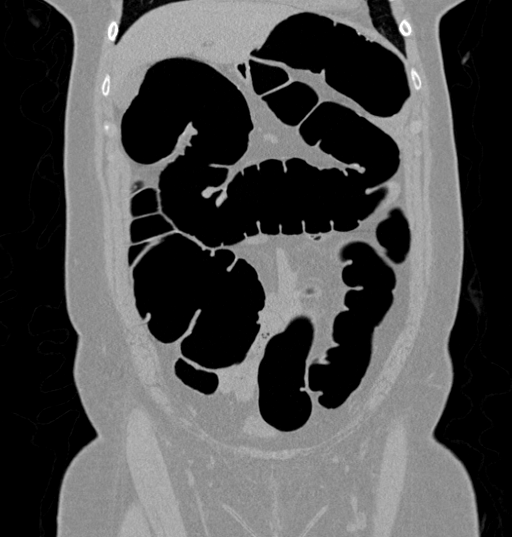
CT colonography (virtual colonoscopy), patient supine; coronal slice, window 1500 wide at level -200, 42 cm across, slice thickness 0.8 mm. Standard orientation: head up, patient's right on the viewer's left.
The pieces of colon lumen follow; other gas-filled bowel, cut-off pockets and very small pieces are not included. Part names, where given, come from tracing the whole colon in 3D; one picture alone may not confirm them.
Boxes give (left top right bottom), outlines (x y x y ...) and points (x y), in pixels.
Colon lumen: 11 pieces.
1. Transverse colon, across the midline: outline (170 58 208 65 235 86 248 109 252 128 242 155 232 164 207 165 227 170 221 183 200 192 208 199 221 190 217 208 238 173 243 176 254 165 259 171 271 159 281 162 284 173 293 158 319 171 364 173 357 162 324 151 321 138 311 145 300 133 323 102 350 109 395 143 395 172 364 189 366 195 382 189 382 198 349 230 335 229 330 219 329 230 307 232 302 219 300 233 283 233 279 223 272 234 262 232 257 219 257 233 244 231 235 243 211 247 179 229 162 210 160 175 192 146 197 129 189 121 167 155 141 163 126 151 121 126 148 70); 5.5 cm wide; gas only.
2. Ascending colon, on the patient's right: (129 243 146 263); 0.8 cm wide; no fluid.
3. Ascending colon, on the patient's right: (131 189 157 215); 1.8 cm wide; gas only.
4. Ascending colon, on the patient's right: outline (155 214 162 216 169 223 172 229 133 242 131 238 132 222 135 219); 1.8 cm wide; filled with gas.
5. Cecum near the ascending colon, on the patient's right: (133 234 264 367); 6.2 cm wide; gas-filled, no fluid.
6. Transverse colon, near the midline: outline (249 60 282 69 287 75 287 80 261 94 257 94 253 86); 2.0 cm wide; gas only.
7. Descending colon running into the left colic (splenic) flexure, on the patient's left: outline (303 13 330 19 333 26 348 26 401 61 409 94 396 112 387 116 371 113 328 84 324 67 314 72 251 54 263 46 280 22); 4.9 cm wide; gas only.
8. Sigmoid colon, on the patient's left: (258 319 312 431); 3.7 cm wide; gas only.
9. Transverse colon, on the patient's left: outline (294 82 308 86 316 95 317 100 297 124 291 125 283 122 262 97); 3.0 cm wide; filled with gas.
10. Sigmoid colon, on the patient's left: outline (353 243 370 247 391 269 392 298 373 326 369 360 357 386 343 402 327 407 319 402 324 393 309 386 309 368 312 364 330 363 326 359 328 350 340 345 333 335 335 319 349 310 346 294 364 288 349 286 342 277 344 268 353 263 342 252); 3.1 cm wide; gas only.
11. Descending colon, on the patient's left: (376 210 409 262); 2.6 cm wide; gas-filled, no fluid.